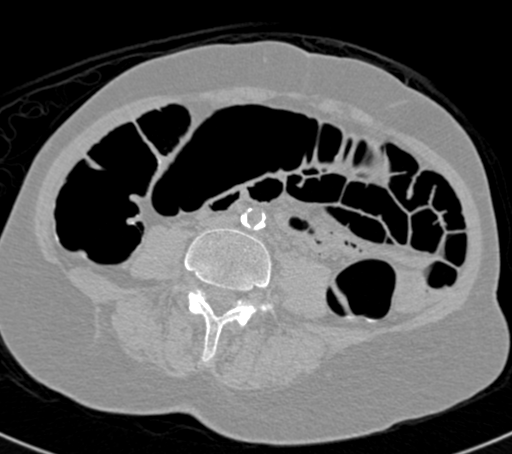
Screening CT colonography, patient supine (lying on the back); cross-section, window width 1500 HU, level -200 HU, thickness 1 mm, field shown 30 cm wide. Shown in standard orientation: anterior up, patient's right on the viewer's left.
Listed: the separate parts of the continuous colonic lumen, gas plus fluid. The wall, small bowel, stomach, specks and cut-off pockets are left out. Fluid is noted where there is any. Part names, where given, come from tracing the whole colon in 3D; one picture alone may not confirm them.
Positions are pixels; a box gives two corners and an outline is an SVG path.
Height: about 2 cm above the top of the iliac crests. Colon lumen: 7 pieces.
1. Ascending colon near the cecum, on the patient's right: outline M128 123L154 156L156 166L144 194L128 195L138 211L128 216L125 223L135 227L141 223L139 242L125 259L101 263L91 259L84 249L71 250L61 243L55 217L57 198L80 161L84 160L94 170L105 169L88 152L110 132Z; 4.2 cm wide.
2. Cecum near the ascending colon, on the patient's right: outline M169 105L183 107L189 116V124L177 138L178 141L171 150L163 154L147 137L137 120L151 111L160 112L162 108Z; 2.0 cm wide.
3. Transverse colon, across the midline: outline M246 105L314 119L317 130L309 161L304 153L296 167L267 170L206 198L193 210L179 206L172 215L157 211L152 201L154 187L196 130L217 111Z; 4.4 cm wide.
4. Transverse colon, on the patient's left: x1=318 y1=124 x2=341 y2=161; 1.3 cm wide.
5. Descending colon, on the patient's left: x1=327 y1=289 x2=343 y2=314; 0.6 cm wide.
6. Descending colon, on the patient's left: x1=336 y1=260 x2=394 y2=317; 2.9 cm wide.
7. Transverse colon, on the patient's left: x1=354 y1=141 x2=365 y2=164; 0.5 cm wide.